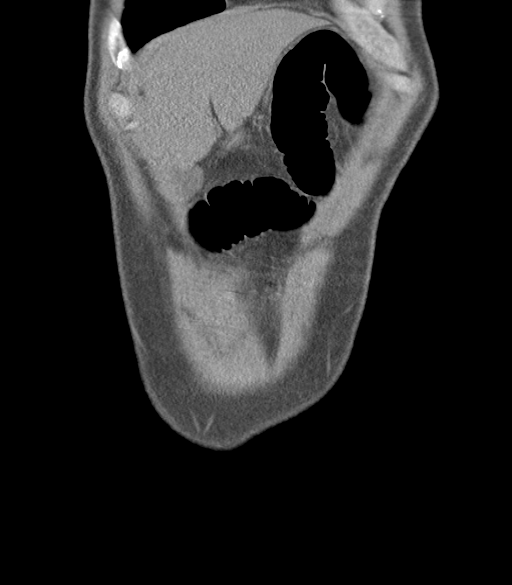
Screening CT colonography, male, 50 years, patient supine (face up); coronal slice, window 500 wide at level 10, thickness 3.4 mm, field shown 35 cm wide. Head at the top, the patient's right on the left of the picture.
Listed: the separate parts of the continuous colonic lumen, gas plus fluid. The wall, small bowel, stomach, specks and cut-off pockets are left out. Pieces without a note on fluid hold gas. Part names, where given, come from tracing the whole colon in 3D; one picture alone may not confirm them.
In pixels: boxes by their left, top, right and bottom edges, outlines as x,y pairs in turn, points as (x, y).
Colon lumen: 2 pieces.
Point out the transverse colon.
Near the midline, outline (266,179,282,182,298,200,305,199,306,215,284,226,242,233,227,245,213,244,198,233,193,215,200,204,213,208,209,195,214,189,224,189,232,182,242,187,248,182,253,189,255,181), 3.3 cm wide; on the patient's left, outline (318,32,330,32,346,44,363,71,362,94,367,98,360,110,348,116,326,81,328,63,322,62,318,82,327,101,318,113,323,114,323,139,330,152,332,175,321,192,309,193,295,181,286,162,288,154,273,136,274,83,284,58,306,37), 3.5 cm wide.